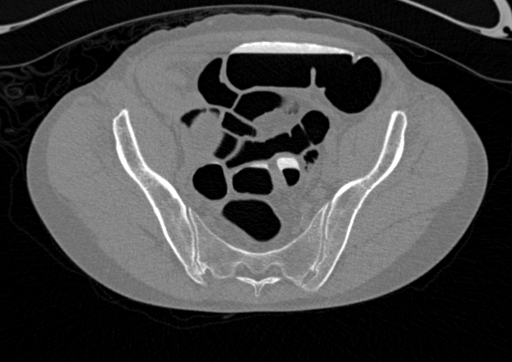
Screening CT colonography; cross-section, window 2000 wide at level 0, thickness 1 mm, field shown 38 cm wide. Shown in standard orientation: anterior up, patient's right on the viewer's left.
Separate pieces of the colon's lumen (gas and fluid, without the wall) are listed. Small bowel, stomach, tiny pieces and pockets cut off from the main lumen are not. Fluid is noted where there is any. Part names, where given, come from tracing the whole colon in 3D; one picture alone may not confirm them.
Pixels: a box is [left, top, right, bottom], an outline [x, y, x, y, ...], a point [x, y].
Position: prone, as the fluid layers on the anterior side.
Height: about 7 cm below the iliac crests. The open lumen of the colon shows in 5 places.
1. Sigmoid colon, on the patient's right: [193, 165, 226, 198]; 2.1 cm wide.
2. Sigmoid colon, near the midline: [223, 200, 279, 239]; 2.5 cm wide.
3. Sigmoid colon, on the patient's left: outline [265, 42, 346, 50, 352, 64, 367, 57, 379, 70, 378, 89, 364, 108, 347, 112, 326, 96, 325, 86, 316, 84, 314, 66, 309, 69, 306, 86, 235, 86, 227, 75, 229, 57, 244, 45]; 3.5 cm wide; about 15% fluid, tagged bright, near 750 HU, up to 10 mm deep, fluid at [236, 42, 349, 54].
4. Sigmoid colon, near the midline: [233, 163, 271, 193]; 2.2 cm wide; fluid fills about 15%, tagged (380 HU), up to 7 mm deep, fluid at [238, 163, 267, 171].
5. Sigmoid colon, near the midline: [275, 156, 298, 184]; 1.4 cm wide; about 60% fluid, tagged bright, near 750 HU, up to 13 mm deep, fluid at [275, 156, 297, 172].